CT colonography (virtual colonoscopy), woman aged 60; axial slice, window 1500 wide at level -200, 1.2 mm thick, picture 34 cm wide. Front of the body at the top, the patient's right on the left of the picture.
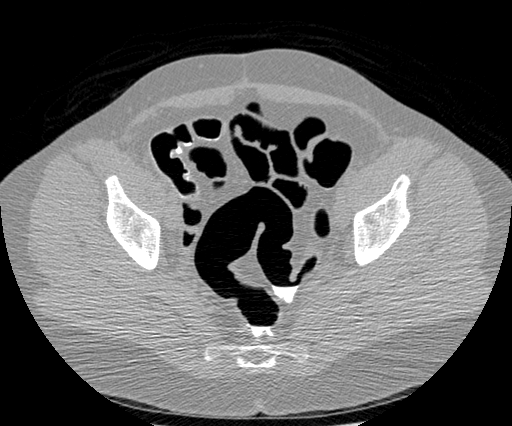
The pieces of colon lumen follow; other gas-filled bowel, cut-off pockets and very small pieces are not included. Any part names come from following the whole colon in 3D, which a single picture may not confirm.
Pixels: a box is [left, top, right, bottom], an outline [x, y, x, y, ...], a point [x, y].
Position: supine, as the fluid layers on the back side.
Level: about 10 cm below the iliac crests. The open lumen of the colon shows in 3 places.
Sigmoid colon near the rectum, near the midline, at outline [253, 187, 273, 192, 291, 213, 292, 232, 281, 245, 290, 252, 288, 280, 295, 282, 307, 261, 315, 258, 313, 266, 300, 275, 290, 301, 275, 293, 258, 260, 258, 244, 266, 228, 263, 221, 258, 222, 249, 248, 228, 262, 226, 268, 239, 285, 263, 290, 277, 306, 277, 311, 269, 313, 276, 316, 271, 334, 257, 336, 249, 329, 249, 317, 238, 306, 239, 298, 218, 294, 222, 292, 215, 291, 219, 289, 202, 278, 195, 264, 197, 245, 211, 216]: 3.2 cm wide, about 5% fluid, tagged (1240 HU), up to 12 mm deep, fluid at [273, 284, 297, 301] and [248, 323, 272, 336]. Sigmoid colon, on the patient's left, at outline [325, 139, 343, 143, 350, 150, 349, 160, 344, 170, 335, 182, 327, 187, 321, 185, 316, 178, 310, 176, 304, 165, 304, 160, 309, 164, 313, 161, 315, 147]: 2.3 cm wide, gas only. Sigmoid colon, on the patient's left, at [315, 211, 328, 235]: 0.8 cm wide, gas only.